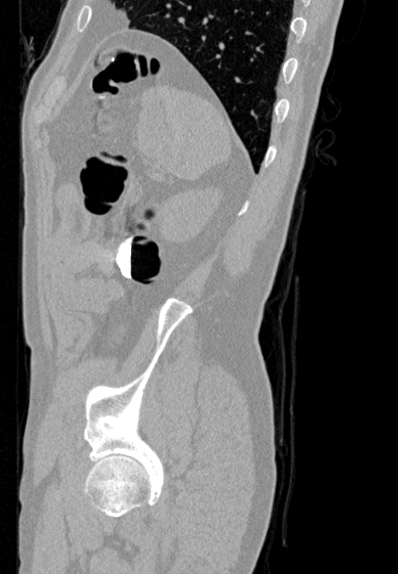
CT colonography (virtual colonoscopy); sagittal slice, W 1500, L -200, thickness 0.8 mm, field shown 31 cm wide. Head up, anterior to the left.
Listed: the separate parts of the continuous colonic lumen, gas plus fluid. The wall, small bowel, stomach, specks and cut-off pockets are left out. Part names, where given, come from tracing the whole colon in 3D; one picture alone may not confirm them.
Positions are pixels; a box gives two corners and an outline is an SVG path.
The fluid lies against the anterior wall of the bowel, so the patient is prone.
The plane lies 9 cm left of the midline. 5 separate pieces of colon lumen.
| Part | Place | Width | Content |
| --- | --- | --- | --- |
| transverse colon | x1=81 y1=158 x2=126 y2=214 | 3.0 cm | gas only |
| splenic flexure running into the transverse colon | outline M120 53H129L133 56L132 59L136 72L135 78L126 82H116L109 78L107 83L109 86L115 87L117 89L116 92L113 93L108 90L100 92L95 91L93 88L95 77L104 71Z | 1.8 cm | filled with gas |
| descending colon | x1=116 y1=236 x2=159 y2=282 | 2.7 cm | 35% of it is fluid, contrast-tagged, about 2490 HU, up to 14 mm deep, fluid at x1=116 y1=239 x2=133 y2=277 |
| splenic flexure | x1=139 y1=56 x2=146 y2=75 | 0.5 cm | no fluid |
| splenic flexure | x1=151 y1=58 x2=158 y2=73 | 0.6 cm | gas only |